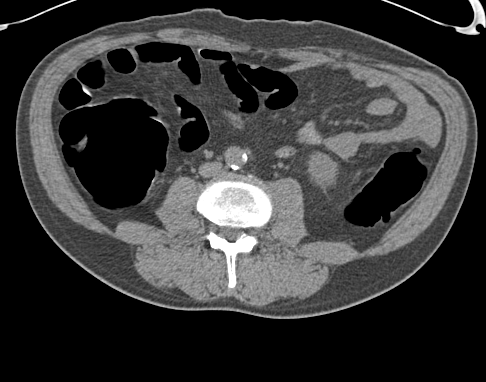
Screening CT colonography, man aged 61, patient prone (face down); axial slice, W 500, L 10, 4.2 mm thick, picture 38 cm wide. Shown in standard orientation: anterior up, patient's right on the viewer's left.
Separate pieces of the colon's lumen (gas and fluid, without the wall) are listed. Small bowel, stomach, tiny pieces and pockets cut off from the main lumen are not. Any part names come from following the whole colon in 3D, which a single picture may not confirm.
Pixels: a box is [left, top, right, bottom], an outline [x, y, x, y, ...], a point [x, y].
Height: about 3 cm above the top of the iliac crests. 2 separate pieces of colon lumen.
1. Cecum near the ascending colon, on the patient's right: [60, 100, 166, 200]; 5.5 cm wide; gas-filled, no fluid.
2. Descending colon, on the patient's left: outline [396, 154, 412, 156, 423, 168, 424, 175, 420, 171, 416, 174, 420, 186, 393, 209, 389, 208, 387, 218, 379, 213, 372, 224, 360, 223, 351, 214, 356, 199, 379, 173, 386, 172, 386, 162]; 2.7 cm wide; filled with gas.
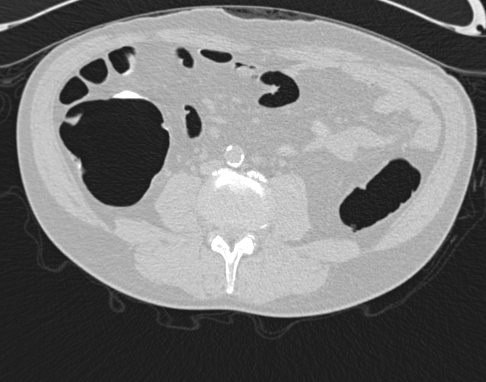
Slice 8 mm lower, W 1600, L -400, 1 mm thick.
Colon lumen: 2 pieces.
1. Cecum near the ascending colon, on the patient's right: [60, 99, 168, 205]; 6.8 cm wide; gas-filled; some tagged residue lies along the wall.
2. Descending colon, on the patient's left: outline [398, 159, 406, 161, 419, 173, 418, 184, 410, 191, 409, 197, 401, 201, 393, 211, 369, 225, 355, 229, 355, 224, 346, 224, 340, 215, 340, 206, 344, 200, 356, 188, 365, 190, 376, 175, 391, 161]; 2.9 cm wide; no fluid.
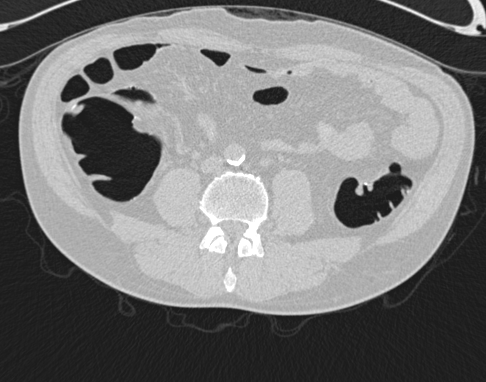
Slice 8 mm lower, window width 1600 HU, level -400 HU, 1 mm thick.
3 separate pieces of colon lumen.
1. Cecum near the ascending colon, on the patient's right: outline [93, 97, 121, 106, 131, 114, 131, 127, 136, 132, 159, 143, 158, 162, 149, 179, 129, 199, 116, 200, 95, 188, 93, 182, 110, 181, 112, 177, 88, 174, 79, 163, 87, 155, 75, 151, 72, 138, 63, 130, 64, 115, 76, 116, 86, 105, 79, 102]; 4.5 cm wide; no fluid.
2. Cecum, on the patient's right: outline [132, 88, 134, 88, 135, 90, 145, 92, 151, 100, 144, 100, 140, 98, 134, 99, 115, 93, 119, 90, 131, 90]; 0.8 cm wide; gas only.
3. Descending colon, on the patient's left: outline [394, 163, 400, 168, 399, 174, 411, 183, 410, 186, 404, 184, 399, 187, 402, 196, 400, 201, 395, 206, 389, 199, 390, 211, 383, 216, 377, 210, 378, 219, 375, 218, 371, 223, 353, 227, 343, 223, 335, 212, 335, 203, 342, 183, 349, 178, 355, 179, 357, 184, 354, 193, 362, 196, 364, 186, 371, 192, 376, 181, 398, 173, 390, 170]; 2.5 cm wide; no fluid.